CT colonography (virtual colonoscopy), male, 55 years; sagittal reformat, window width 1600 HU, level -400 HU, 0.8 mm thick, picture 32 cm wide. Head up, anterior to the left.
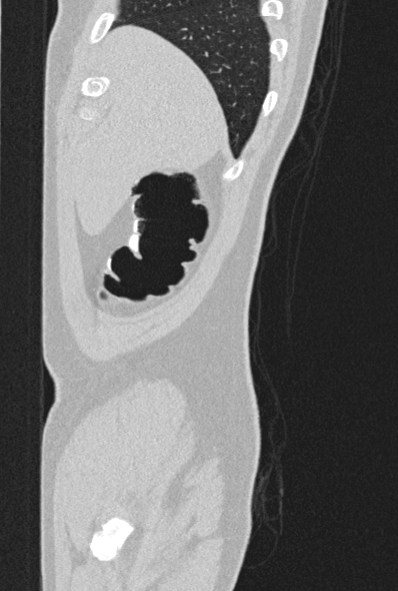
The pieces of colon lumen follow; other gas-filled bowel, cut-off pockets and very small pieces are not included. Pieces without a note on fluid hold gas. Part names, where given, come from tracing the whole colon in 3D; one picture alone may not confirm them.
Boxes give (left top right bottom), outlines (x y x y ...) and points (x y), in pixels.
Position: prone, as the fluid layers on the anterior side.
The plane lies 14 cm right of the midline. One piece of colon lumen.
Ascending colon near the right colic (hepatic) flexure at outline (184 173 194 180 192 188 197 198 190 202 204 208 207 220 202 239 187 240 194 257 180 263 182 277 169 284 163 294 146 294 138 299 113 294 104 284 105 276 121 281 112 270 115 252 126 247 137 260 143 258 140 250 129 244 134 199 142 195 133 189 152 174 172 178): 4.9 cm wide, 5% of it is fluid, tagged bright, near 460 HU, up to 11 mm deep, fluid at (129 209 142 250).